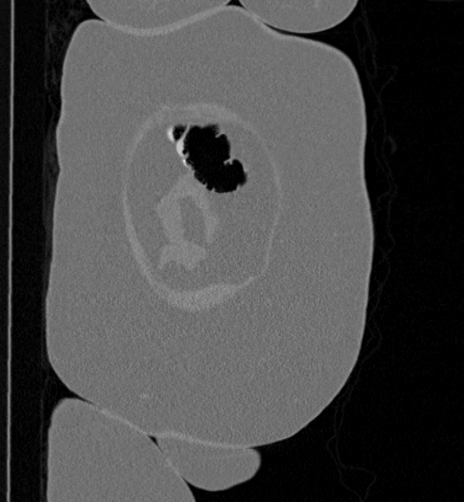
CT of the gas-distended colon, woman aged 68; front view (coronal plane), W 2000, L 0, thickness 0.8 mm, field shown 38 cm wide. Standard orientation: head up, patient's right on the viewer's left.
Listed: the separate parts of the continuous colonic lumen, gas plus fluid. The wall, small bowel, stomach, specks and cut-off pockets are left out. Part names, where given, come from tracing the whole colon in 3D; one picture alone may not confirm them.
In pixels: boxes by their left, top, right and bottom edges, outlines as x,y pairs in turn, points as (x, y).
Position: in right lateral decubitus, as the fluid layers on the right side.
2 separate pieces of colon lumen.
| Part | Side | Place | Width | Content |
| --- | --- | --- | --- | --- |
| transverse colon running into the hepatic flexure | on the patient's right | (l=167, t=127, r=183, b=140) | 0.9 cm | 55% of it is fluid, tagged (420 HU), up to 7 mm deep, fluid at (l=167, t=127, r=175, b=140) |
| transverse colon | near the midline | outline (213,126,214,137,218,138,223,134,228,145,228,158,222,163,225,166,232,165,236,160,242,167,244,180,241,184,238,182,230,191,216,191,213,186,208,188,208,183,206,181,203,184,203,177,201,181,198,179,194,166,187,160,189,151,182,156,177,152,178,141,183,137,182,139,185,139,191,128) | 2.9 cm | fluid fills about 5%, contrast-tagged, about 470 HU, up to 9 mm deep, fluid at (l=176, t=139, r=186, b=156) |